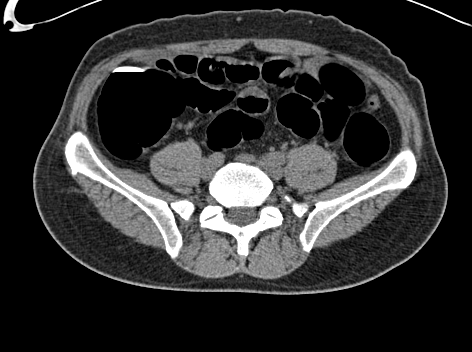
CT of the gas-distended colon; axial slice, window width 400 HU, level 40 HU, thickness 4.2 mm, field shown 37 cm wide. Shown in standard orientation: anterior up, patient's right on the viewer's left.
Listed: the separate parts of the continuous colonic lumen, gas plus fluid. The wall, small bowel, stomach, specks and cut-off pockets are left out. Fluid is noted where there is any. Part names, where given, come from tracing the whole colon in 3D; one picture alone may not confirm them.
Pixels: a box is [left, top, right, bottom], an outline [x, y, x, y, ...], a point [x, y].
The fluid lies against the front wall of the bowel, so the patient is prone.
Height: about 3 cm below the top of the iliac crests. Colon lumen: 6 pieces.
1. Loop of colon, on the patient's right: [99, 68, 183, 156]; 4.6 cm wide; a little fluid, contrast-tagged, about 860 HU, up to 4 mm deep, fluid at [114, 68, 142, 72].
2. Loop of colon, near the midline: [208, 111, 239, 146]; 2.1 cm wide.
3. Loop of colon, near the midline: outline [241, 114, 260, 124, 261, 129, 258, 134, 250, 137, 245, 137]; 1.3 cm wide.
4. Loop of colon, on the patient's left: [278, 95, 318, 135]; 2.3 cm wide.
5. Loop of colon, on the patient's left: [322, 67, 362, 102]; 2.1 cm wide.
6. Loop of colon, on the patient's left: [345, 115, 387, 160]; 2.9 cm wide.